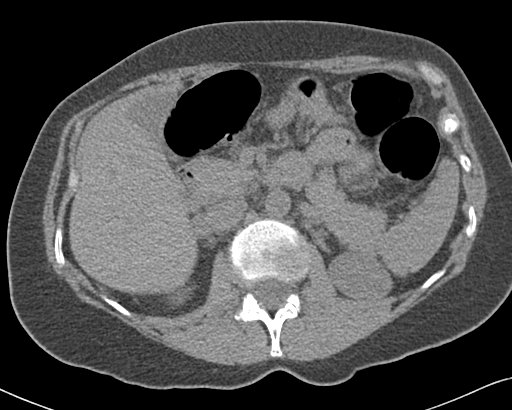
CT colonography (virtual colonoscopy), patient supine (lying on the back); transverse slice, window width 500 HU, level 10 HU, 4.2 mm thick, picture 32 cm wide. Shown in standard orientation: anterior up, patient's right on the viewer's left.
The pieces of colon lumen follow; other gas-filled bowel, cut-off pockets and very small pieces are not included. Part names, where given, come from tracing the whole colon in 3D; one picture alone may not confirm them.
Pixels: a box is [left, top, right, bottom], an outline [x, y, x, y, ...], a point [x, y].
Level: about 8 cm above the top of the iliac crests. Colon lumen: 3 pieces.
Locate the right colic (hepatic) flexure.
On the patient's right, outline [231, 71, 247, 73, 257, 83, 258, 97, 249, 113, 236, 128, 205, 147, 190, 139, 194, 151, 181, 153, 174, 149, 166, 132, 169, 121, 179, 127, 173, 115, 178, 102, 204, 81], 3.5 cm wide, no fluid.
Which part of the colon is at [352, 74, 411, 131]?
Transverse colon, 2.5 cm wide, gas only.
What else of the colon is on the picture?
Descending colon near the splenic flexure, on the patient's left, [381, 118, 437, 177], 3.1 cm wide, filled with gas.